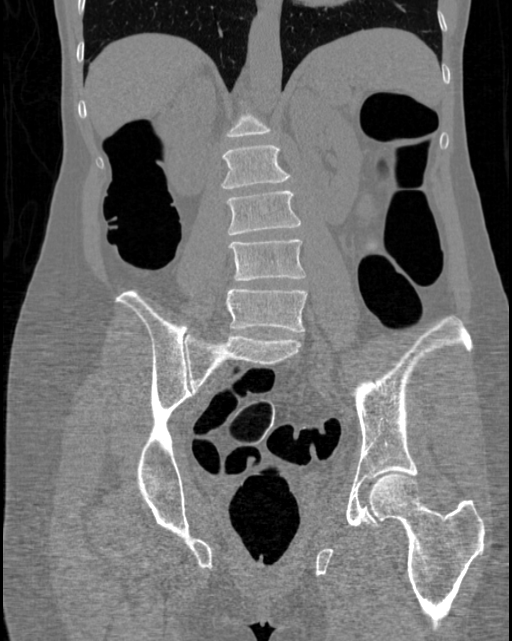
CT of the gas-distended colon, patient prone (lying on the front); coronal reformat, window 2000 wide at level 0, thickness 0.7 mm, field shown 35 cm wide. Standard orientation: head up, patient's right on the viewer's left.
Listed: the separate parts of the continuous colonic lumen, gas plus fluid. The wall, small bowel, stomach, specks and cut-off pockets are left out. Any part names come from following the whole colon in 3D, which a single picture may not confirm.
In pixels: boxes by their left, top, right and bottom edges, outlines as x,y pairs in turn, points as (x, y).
8 separate pieces of colon lumen.
Hepatic flexure running into the ascending colon, on the patient's right, at (l=103, t=120, r=180, b=268): 4.1 cm wide, gas only. Rectum, near the midline, at (l=229, t=469, r=298, b=563): 4.4 cm wide, filled with gas. Sigmoid colon, near the midline, at (l=230, t=403, r=272, b=442): 2.1 cm wide, gas-filled; some tagged residue lies along the wall. Sigmoid colon, on the patient's left, at outline (330,419,337,420,340,433,336,445,325,458,318,457,313,442,308,445,310,458,305,464,288,461,268,448,268,438,281,426,291,426,292,439,297,440,302,430,315,429,319,434,325,434,325,423): 1.7 cm wide, filled with gas. Descending colon near the sigmoid colon, on the patient's left, at (l=358, t=255, r=421, b=327): 3.1 cm wide, gas-filled, no fluid. Splenic flexure, on the patient's left, at (l=361, t=93, r=437, b=141): 3.2 cm wide, gas-filled, no fluid. Transverse colon, on the patient's left, at (l=384, t=190, r=442, b=285): 3.5 cm wide, filled with gas. Splenic flexure running into the transverse colon, on the patient's left, at (l=396, t=142, r=428, b=187): 1.9 cm wide, gas-filled, no fluid.